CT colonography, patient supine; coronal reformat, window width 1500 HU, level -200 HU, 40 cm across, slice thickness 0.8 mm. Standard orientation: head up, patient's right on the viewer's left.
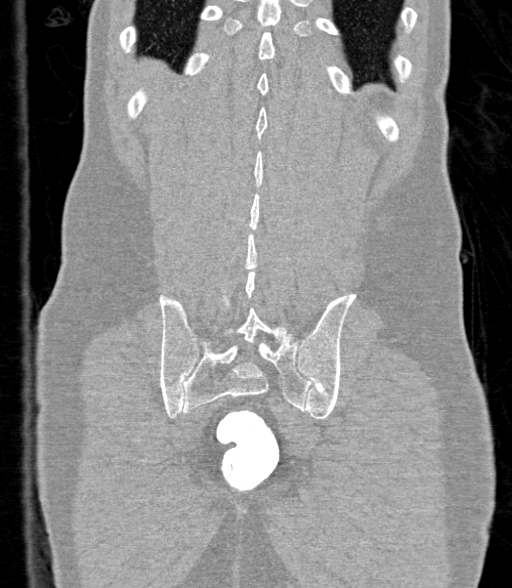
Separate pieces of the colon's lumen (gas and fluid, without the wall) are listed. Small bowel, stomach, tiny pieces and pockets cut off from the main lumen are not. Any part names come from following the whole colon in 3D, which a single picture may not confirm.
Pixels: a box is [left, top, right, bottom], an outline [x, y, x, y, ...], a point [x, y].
Colon lumen: one piece.
1. Rectum near the sigmoid colon, near the midline: [217, 411, 277, 490]; 3.4 cm wide; fluid-filled, almost no gas, tagged bright, near 1640 HU.